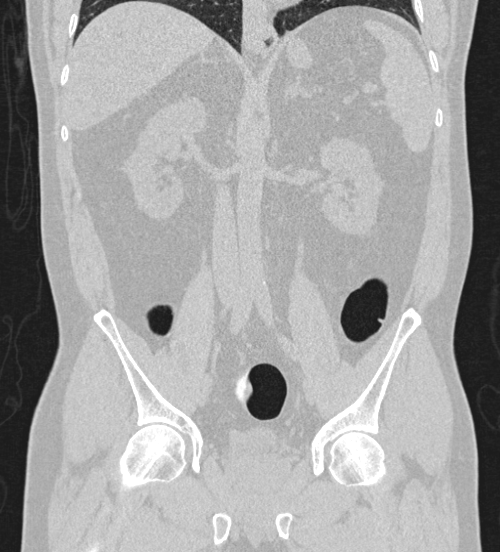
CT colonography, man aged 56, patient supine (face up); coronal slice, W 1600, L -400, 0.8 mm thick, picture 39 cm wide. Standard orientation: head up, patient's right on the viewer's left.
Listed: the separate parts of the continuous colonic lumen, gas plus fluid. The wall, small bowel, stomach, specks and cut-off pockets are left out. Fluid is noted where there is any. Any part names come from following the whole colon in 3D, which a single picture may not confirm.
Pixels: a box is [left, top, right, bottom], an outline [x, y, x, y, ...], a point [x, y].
The open lumen of the colon shows in 3 places.
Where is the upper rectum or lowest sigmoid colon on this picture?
Near the midline, [247, 365, 285, 419], 2.6 cm wide.
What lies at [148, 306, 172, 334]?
Cecum, 1.8 cm wide.
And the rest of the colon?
Junction of the sigmoid and descending colon, on the patient's left, [341, 280, 386, 341], 2.8 cm wide.